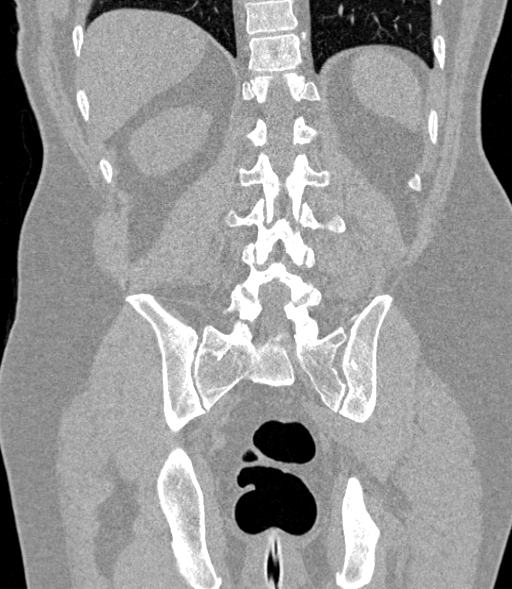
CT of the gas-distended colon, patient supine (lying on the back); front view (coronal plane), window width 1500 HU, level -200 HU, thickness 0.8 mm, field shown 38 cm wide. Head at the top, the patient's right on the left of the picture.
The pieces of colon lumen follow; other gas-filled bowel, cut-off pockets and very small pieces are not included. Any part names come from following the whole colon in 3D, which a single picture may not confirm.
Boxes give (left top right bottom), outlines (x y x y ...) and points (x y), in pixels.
The open lumen of the colon shows in 2 places.
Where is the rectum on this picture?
Near the midline, (235 467 315 534), 4.0 cm wide, gas-filled, no fluid.
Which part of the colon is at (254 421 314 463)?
Upper rectum or lowest sigmoid colon, 3.0 cm wide, filled with gas.